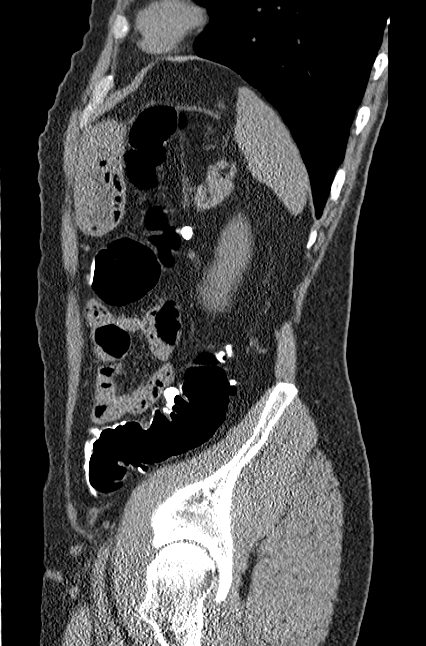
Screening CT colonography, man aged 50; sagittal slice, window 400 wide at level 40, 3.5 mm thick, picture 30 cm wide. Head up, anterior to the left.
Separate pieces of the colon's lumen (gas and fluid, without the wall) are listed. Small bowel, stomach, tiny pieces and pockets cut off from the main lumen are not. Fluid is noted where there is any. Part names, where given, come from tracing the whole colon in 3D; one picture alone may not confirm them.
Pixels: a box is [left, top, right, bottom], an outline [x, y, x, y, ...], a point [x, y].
Position: prone (face down), as the fluid layers on the anterior side.
The plane lies 9 cm left of the midline. The open lumen of the colon shows in 4 places.
Colonic loop at outline [211, 367, 225, 376, 221, 388, 231, 390, 223, 418, 207, 439, 151, 462, 118, 457, 115, 465, 124, 470, 110, 481, 118, 485, 91, 490, 85, 470, 91, 433, 133, 422, 147, 431, 157, 413, 173, 422, 165, 393, 189, 405, 183, 389, 188, 371]: 2.7 cm wide, fluid fills about 10%, tagged bright, near 440 HU, fluid at [165, 393, 176, 413] and [85, 431, 101, 492]. Colonic loop at [93, 240, 158, 304]: 2.9 cm wide, gas, with bright residue at its wall. Colonic loop at outline [158, 107, 169, 108, 173, 111, 174, 127, 160, 142, 161, 154, 150, 168, 147, 182, 141, 182, 133, 174, 131, 170, 133, 164, 127, 158, 130, 153, 142, 151, 134, 146, 131, 136, 141, 114]: 2.2 cm wide. Colonic loop at [155, 234, 173, 248]: 0.7 cm wide.